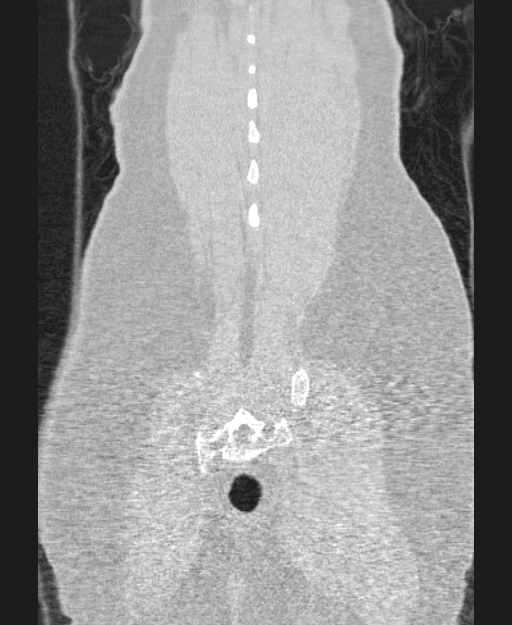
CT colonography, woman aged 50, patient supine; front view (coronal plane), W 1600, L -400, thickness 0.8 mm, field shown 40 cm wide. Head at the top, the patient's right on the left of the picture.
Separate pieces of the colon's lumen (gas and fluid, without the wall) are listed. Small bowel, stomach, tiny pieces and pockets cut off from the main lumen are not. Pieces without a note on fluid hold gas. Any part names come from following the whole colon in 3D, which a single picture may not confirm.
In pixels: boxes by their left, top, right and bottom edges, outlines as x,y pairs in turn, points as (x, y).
One piece of colon lumen.
1. Rectum, near the midline: (l=229, t=476, r=259, b=510); 2.2 cm wide.